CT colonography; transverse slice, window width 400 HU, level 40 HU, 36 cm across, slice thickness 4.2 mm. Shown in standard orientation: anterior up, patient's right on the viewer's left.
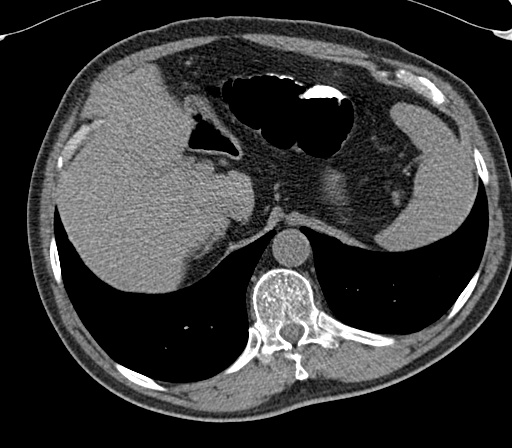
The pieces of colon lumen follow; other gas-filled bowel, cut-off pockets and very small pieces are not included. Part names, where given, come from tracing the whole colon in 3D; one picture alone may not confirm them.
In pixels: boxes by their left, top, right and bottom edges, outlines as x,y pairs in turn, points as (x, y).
Patient prone (lying on the front): fluid settles along the front wall.
Level: about 18 cm above the top of the iliac crests. The open lumen of the colon shows in one place.
1. Colonic loop, across the midline: (l=230, t=76, r=351, b=155); 3.5 cm wide; 5% of it is fluid, contrast-tagged, about 1050 HU, up to 12 mm deep, fluid at (l=304, t=85, r=338, b=101).